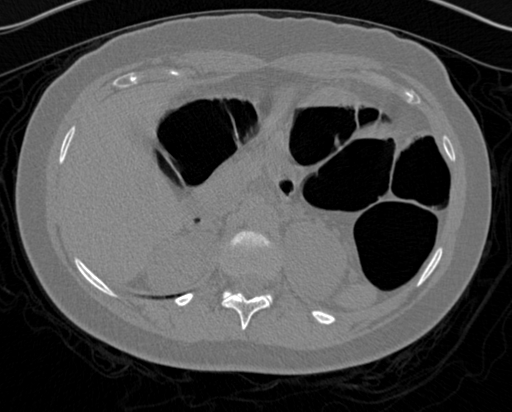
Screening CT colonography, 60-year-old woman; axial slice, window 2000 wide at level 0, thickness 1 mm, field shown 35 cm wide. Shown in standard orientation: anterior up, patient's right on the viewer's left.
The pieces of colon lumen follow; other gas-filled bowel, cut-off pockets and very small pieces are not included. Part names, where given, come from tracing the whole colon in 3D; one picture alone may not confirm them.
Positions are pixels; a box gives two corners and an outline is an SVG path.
Position: prone, as the fluid layers on the front side.
Height: about 15 cm above the top of the iliac crests. 6 separate pieces of colon lumen.
1. Loop of colon, on the patient's right: x1=157 y1=152 x2=177 y2=180; 0.4 cm wide; filled with gas.
2. Loop of colon, on the patient's right: outline M217 90L242 95L252 106L256 120L241 139L235 119L225 107L236 148L204 180L188 184L179 165L174 163L177 160L159 140L158 129L171 113Z; 4.5 cm wide; almost all gas.
3. Loop of colon, on the patient's left: outline M323 88L353 94L373 105L378 113L375 119L360 125V110L352 108L355 127L350 135L341 143L336 133L333 136L334 150L314 163L301 164L290 149L291 131L298 114L304 110L298 104L313 91Z; 3.3 cm wide; fluid fills about 25%, untagged (50 HU), up to 15 mm deep, fluid at x1=298 y1=88 x2=373 y2=109.
4. Loop of colon, on the patient's left: x1=303 y1=136 x2=393 y2=210; 4.1 cm wide; gas only.
5. Loop of colon, on the patient's left: x1=354 y1=202 x2=436 y2=289; 5.1 cm wide; no fluid.
6. Loop of colon, on the patient's left: x1=392 y1=136 x2=449 y2=206; 3.5 cm wide; filled with gas.